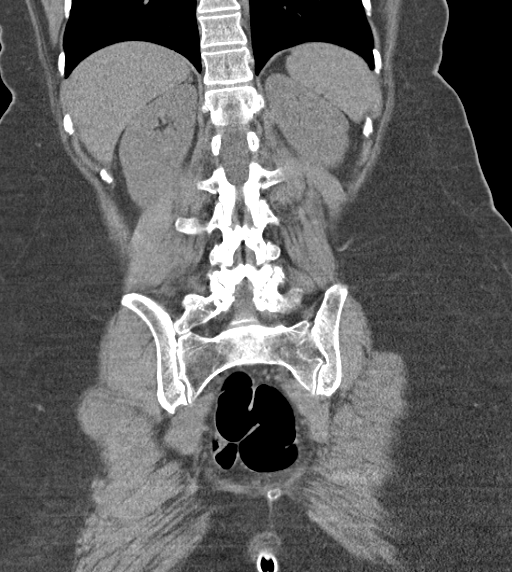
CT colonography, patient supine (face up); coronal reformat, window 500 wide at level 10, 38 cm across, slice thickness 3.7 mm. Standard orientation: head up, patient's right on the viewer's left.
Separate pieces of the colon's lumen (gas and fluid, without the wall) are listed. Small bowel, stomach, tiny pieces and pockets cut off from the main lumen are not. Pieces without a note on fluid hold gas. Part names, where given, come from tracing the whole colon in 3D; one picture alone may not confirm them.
Pixels: a box is [left, top, right, bottom], an outline [x, y, x, y, ...], a point [x, y].
2 separate pieces of colon lumen.
1. Rectosigmoid region, near the midline: [217, 374, 294, 470]; 2.9 cm wide.
2. Loop of colon, on the patient's left: [262, 559, 272, 571]; 0.6 cm wide; gas-filled; some tagged residue lies along the wall.